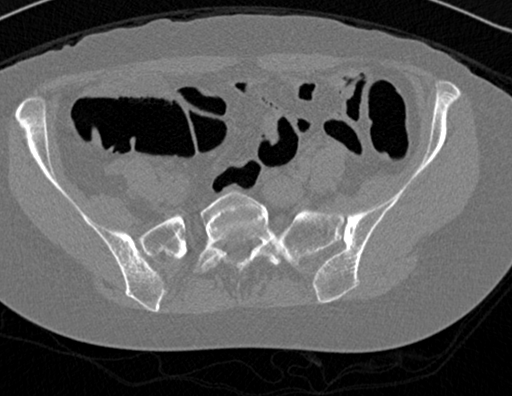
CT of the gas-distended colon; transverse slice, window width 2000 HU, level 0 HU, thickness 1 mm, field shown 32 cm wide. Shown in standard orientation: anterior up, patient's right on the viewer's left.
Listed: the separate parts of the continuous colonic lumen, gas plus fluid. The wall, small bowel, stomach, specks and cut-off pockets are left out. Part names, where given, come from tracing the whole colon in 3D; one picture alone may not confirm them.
Positions are pixels; a box gives two corners and an outline is an SVG path.
Position: prone (lying on the front), as the fluid layers on the front side.
Level: about 4 cm below the iliac crests. Colon lumen: 3 pieces.
Ascending colon near the cecum, on the patient's right, at x1=72 y1=72 x2=194 y2=156: 4.0 cm wide, 25% of it is fluid, not tagged, about 10 HU, up to 21 mm deep, fluid at x1=79 y1=72 x2=181 y2=105. Cecum, on the patient's right, at outline M190 111L200 117L218 120L224 124V135L218 144L207 150L202 151L199 149Z: 1.7 cm wide, gas-filled, no fluid. Junction of the sigmoid and descending colon, on the patient's left, at x1=369 y1=81 x2=407 y2=157: 2.2 cm wide, gas only.
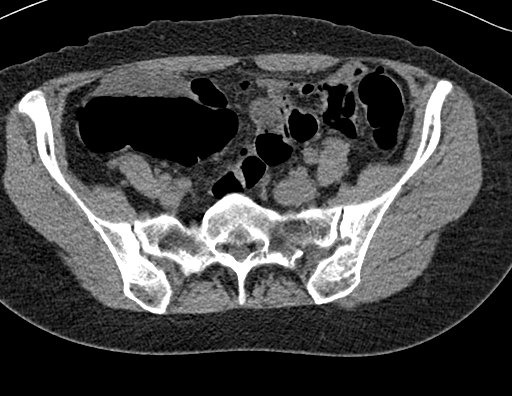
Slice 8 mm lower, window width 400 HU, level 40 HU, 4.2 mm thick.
2 separate pieces of colon lumen.
Stretch from the ascending colon to the cecum, on the patient's right, at x1=81 y1=74 x2=236 y2=162: 4.7 cm wide, 20% of it is fluid, not tagged, about 20 HU, up to 17 mm deep, fluid at x1=94 y1=74 x2=188 y2=100. Junction of the sigmoid and descending colon, on the patient's left, at outline M371 75L387 78L399 94L400 114L392 127L389 141L385 143L377 137V133L384 128L379 123L372 125L368 116L370 104L364 101L361 95V85Z: 1.9 cm wide, gas only.
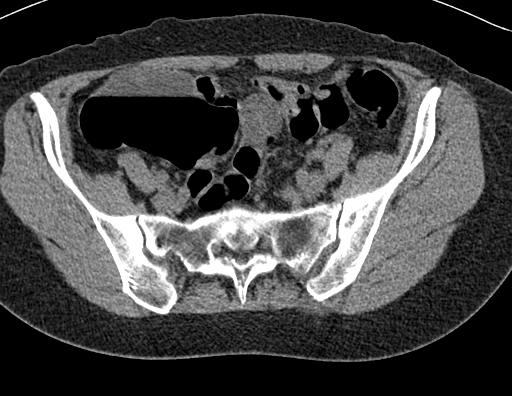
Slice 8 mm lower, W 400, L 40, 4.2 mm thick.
2 separate pieces of colon lumen.
Stretch from the ascending colon to the cecum, on the patient's right, at outline M149 62L185 70L194 80L196 101L235 112V128L207 146L190 166L179 165L120 136L118 145L97 144L82 126V113L94 89L117 71L141 68Z: 5.3 cm wide, about 30% fluid, not tagged, about 20 HU, up to 24 mm deep, fluid at x1=90 y1=62 x2=195 y2=99. Junction of the sigmoid and descending colon, on the patient's left, at outline M375 71L387 78L392 83L396 92L395 101L388 111L382 103H377L370 109L368 106L361 104L353 93L354 88L368 74Z: 1.9 cm wide, gas-filled, no fluid.